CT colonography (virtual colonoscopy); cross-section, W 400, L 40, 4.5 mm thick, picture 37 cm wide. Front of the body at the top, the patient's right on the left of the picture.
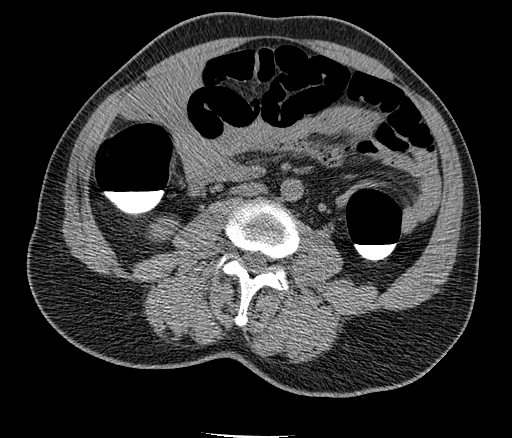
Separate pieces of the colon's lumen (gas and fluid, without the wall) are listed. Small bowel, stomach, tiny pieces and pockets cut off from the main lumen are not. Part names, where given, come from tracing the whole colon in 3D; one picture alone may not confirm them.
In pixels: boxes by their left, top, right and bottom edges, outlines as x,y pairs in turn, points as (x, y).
The fluid lies against the posterior wall of the bowel, so the patient is supine (lying on the back).
Level: about 3 cm above the top of the iliac crests. Colon lumen: 2 pieces.
1. Ascending colon, on the patient's right: (l=97, t=125, r=170, b=212); 4.0 cm wide; about 20% fluid, tagged bright, near 1230 HU, up to 18 mm deep, fluid at (l=104, t=188, r=161, b=212).
2. Descending colon, on the patient's left: (l=347, t=191, r=399, b=259); 3.7 cm wide; about 15% fluid, tagged (1060 HU), up to 12 mm deep, fluid at (l=356, t=243, r=394, b=259).
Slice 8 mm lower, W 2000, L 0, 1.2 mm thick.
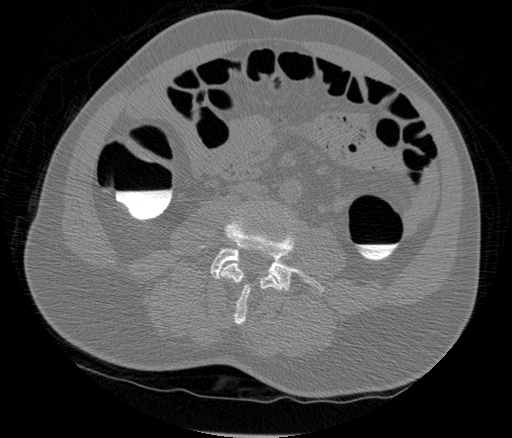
The open lumen of the colon shows in 3 places.
1. Ascending colon, on the patient's right: outline (114,142,137,159,158,164,169,171,170,198,156,216,145,219,133,216,116,198,111,172,107,176,110,177,108,183,105,181,104,186,99,183,97,173,101,153); 3.7 cm wide; 35% of it is fluid, contrast-tagged, about 1260 HU, up to 23 mm deep, fluid at (l=115, t=188, r=170, b=219).
2. Ascending colon near the cecum, on the patient's right: outline (144,126,153,127,163,134,170,150,170,158,162,156,144,146,139,139,135,138,131,133,132,131); 1.5 cm wide; no fluid.
3. Descending colon, on the patient's left: (l=349, t=196, r=402, b=259); 3.6 cm wide; 20% of it is fluid, contrast-tagged, about 910 HU, up to 13 mm deep, fluid at (l=356, t=242, r=396, b=259).
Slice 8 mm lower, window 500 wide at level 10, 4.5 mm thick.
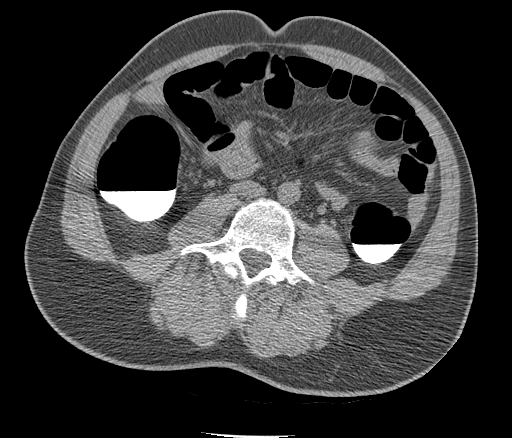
Colon lumen: 3 pieces.
1. Cecum-ascending junction, on the patient's right: (l=98, t=117, r=178, b=220); 4.7 cm wide; 25% of it is fluid, contrast-tagged, about 1220 HU, up to 24 mm deep, fluid at (l=101, t=188, r=173, b=220).
2. Descending colon, on the patient's left: (l=352, t=218, r=409, b=262); 2.8 cm wide; 40% of it is fluid, contrast-tagged, about 1050 HU, up to 15 mm deep, fluid at (l=354, t=242, r=400, b=262).
3. Descending colon, on the patient's left: outline (373,204,382,207,387,211,387,213,382,213,379,216,369,218,366,217,362,220,355,222,363,206); 1.0 cm wide; gas only.